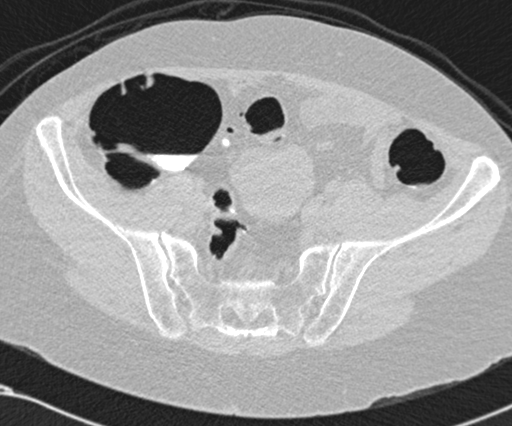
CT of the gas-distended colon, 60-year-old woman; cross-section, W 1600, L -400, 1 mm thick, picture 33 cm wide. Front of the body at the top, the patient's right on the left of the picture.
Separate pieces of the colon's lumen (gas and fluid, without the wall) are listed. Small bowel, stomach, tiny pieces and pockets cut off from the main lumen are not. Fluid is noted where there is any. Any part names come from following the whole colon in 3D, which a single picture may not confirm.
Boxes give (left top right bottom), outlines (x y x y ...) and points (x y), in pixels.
The fluid lies against the back wall of the bowel, so the patient is supine (lying on the back).
The slice lies about 6 cm below the top of the iliac crests. The open lumen of the colon shows in 6 places.
| Part | Side | Place | Width | Content |
| --- | --- | --- | --- | --- |
| cecum | on the patient's right | (90 74 221 170) | 5.2 cm | fluid fills about 5%, contrast-tagged, about 1020 HU, up to 12 mm deep, fluid at (148 152 197 170) |
| cecum near the ascending colon | on the patient's right | outline (114 153 126 154 133 158 135 162 146 164 157 172 157 174 141 186 135 187 134 185 130 187 124 185 114 178 106 168 106 164 110 161 107 155) | 1.6 cm | gas |
| sigmoid colon | near the midline | outline (219 221 229 223 237 222 238 226 235 227 233 239 227 245 221 256 218 257 217 254 211 250 210 245 213 236 222 236 222 229 215 224) | 1.0 cm | gas |
| sigmoid colon | near the midline | (214 190 230 208) | 0.9 cm | gas |
| sigmoid colon | near the midline | (246 98 283 133) | 2.0 cm | gas |
| junction of the sigmoid and descending colon | on the patient's left | (389 130 443 183) | 2.4 cm | gas |
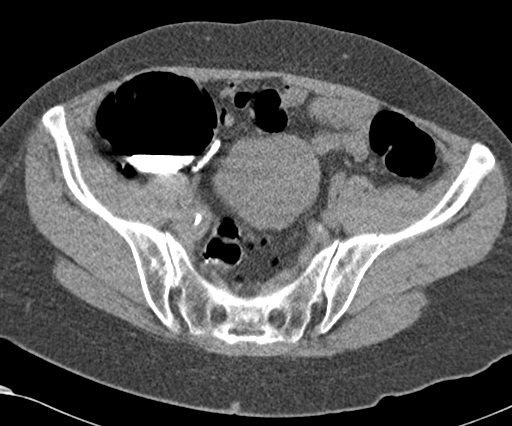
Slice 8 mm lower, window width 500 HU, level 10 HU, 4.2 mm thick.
5 separate pieces of colon lumen.
| Part | Side | Place | Width | Content |
| --- | --- | --- | --- | --- |
| cecum | on the patient's right | (98 73 211 173) | 5.2 cm | fluid fills about 15%, tagged (1090 HU), up to 14 mm deep, fluid at (127 152 196 173) |
| sigmoid colon | near the midline | outline (212 241 219 242 229 249 235 247 237 248 238 255 236 258 233 259 225 259 217 253 208 254 206 257 208 246) | 0.8 cm | gas |
| sigmoid colon | near the midline | (236 94 247 106) | 0.6 cm | gas |
| sigmoid colon | near the midline | outline (271 91 276 93 278 103 269 115 268 119 270 121 277 118 278 119 280 117 280 114 282 113 285 117 283 126 277 130 270 130 264 127 264 123 258 118 257 114 257 101 259 96 263 93) | 1.2 cm | gas |
| sigmoid colon near the descending colon | on the patient's left | outline (382 113 400 115 431 140 433 148 427 152 420 174 400 174 390 169 386 158 394 149 394 144 389 142 384 150 379 150 372 143 371 126 375 118) | 2.2 cm | gas |
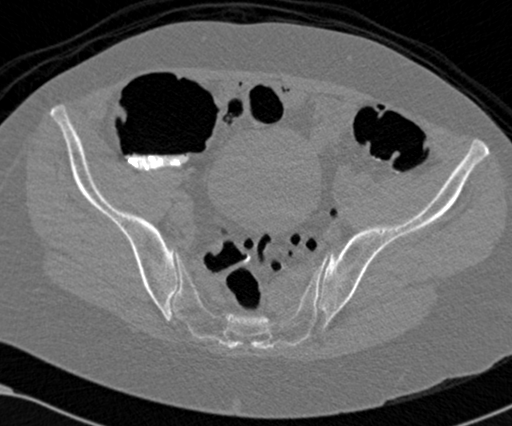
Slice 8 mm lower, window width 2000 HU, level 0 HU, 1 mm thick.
Colon lumen: 6 pieces.
| Part | Side | Place | Width | Content |
| --- | --- | --- | --- | --- |
| cecum | on the patient's right | (116 73 217 170) | 5.3 cm | about 10% fluid, contrast-tagged, about 940 HU, up to 13 mm deep, fluid at (126 151 197 170) |
| sigmoid colon | near the midline | outline (229 242 232 243 232 245 241 255 245 256 220 269 212 270 209 268 205 262 205 256 209 253 213 257 216 257 224 248 224 244) | 1.1 cm | gas, with bright residue at its wall |
| sigmoid colon | near the midline | (227 269 259 306) | 1.6 cm | gas |
| sigmoid colon | near the midline | (228 100 241 115) | 0.8 cm | gas |
| sigmoid colon | near the midline | (250 85 282 122) | 1.8 cm | gas |
| sigmoid colon | on the patient's left | outline (366 107 376 112 378 119 391 111 417 126 424 135 421 148 424 153 427 151 425 157 413 166 401 170 394 166 401 154 399 150 395 149 386 159 372 154 371 141 366 139 363 143 359 142 354 129 358 112) | 2.3 cm | gas |